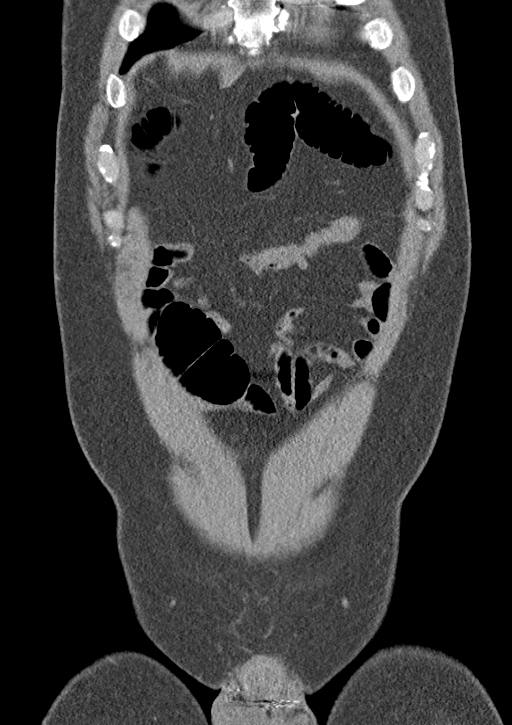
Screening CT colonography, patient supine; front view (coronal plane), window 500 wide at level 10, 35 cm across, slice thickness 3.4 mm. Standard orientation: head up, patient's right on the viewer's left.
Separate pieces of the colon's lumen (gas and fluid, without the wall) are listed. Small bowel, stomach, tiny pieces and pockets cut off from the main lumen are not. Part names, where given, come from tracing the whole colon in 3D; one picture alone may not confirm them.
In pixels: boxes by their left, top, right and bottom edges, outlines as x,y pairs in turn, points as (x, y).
Colon lumen: 5 pieces.
Transverse colon, on the patient's right, at (l=135, t=128, r=147, b=142): 0.5 cm wide, gas only. Transverse colon, on the patient's right, at outline (159,110,166,111,169,118,168,128,161,131,154,131,153,134,154,135,155,133,155,137,151,137,145,129,144,125,146,123,149,126,149,128,153,131,154,128,149,117,153,111): 1.2 cm wide, filled with gas. Cecum, on the patient's right, at outline (172,304,183,304,183,308,189,313,199,311,205,320,212,322,219,333,219,338,180,371,167,361,156,338,163,313): 3.3 cm wide, gas only. Cecum, on the patient's right, at outline (220,341,229,343,232,350,227,357,235,355,240,358,245,364,248,376,240,395,226,403,214,402,203,397,191,389,183,378,188,370): 3.2 cm wide, no fluid. Transverse colon, on the patient's left, at outline (294,87,315,90,327,106,340,108,341,114,346,111,350,121,357,118,384,145,384,159,374,163,371,145,369,163,358,165,354,159,343,159,344,146,335,157,328,150,321,150,321,142,306,142,300,136,305,126,298,130,296,127,302,110,293,96,294,109,287,114,292,119,293,136,282,170,265,187,250,188,256,153,247,141,249,110,275,88): 3.0 cm wide, gas-filled, no fluid.